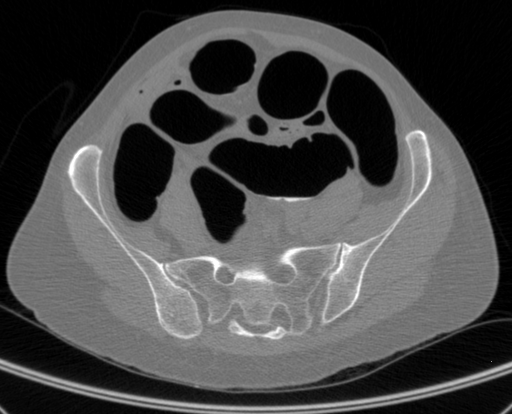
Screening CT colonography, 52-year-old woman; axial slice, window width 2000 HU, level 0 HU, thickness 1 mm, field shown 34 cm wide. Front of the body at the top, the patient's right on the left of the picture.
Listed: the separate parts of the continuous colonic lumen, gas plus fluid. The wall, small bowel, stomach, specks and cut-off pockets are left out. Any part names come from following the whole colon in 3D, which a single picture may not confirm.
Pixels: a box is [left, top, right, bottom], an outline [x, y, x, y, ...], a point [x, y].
Patient supine: fluid settles along the posterior wall.
Level: about 4 cm below the top of the iliac crests. The open lumen of the colon shows in 7 places.
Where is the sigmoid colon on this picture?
On the patient's right, [151, 91, 227, 142], 3.0 cm wide, gas-filled, no fluid; near the midline, outline [201, 168, 222, 177, 243, 194, 242, 222, 234, 228, 227, 239, 218, 239, 212, 234, 194, 191, 192, 176], 2.7 cm wide, gas only; near the midline, [210, 134, 352, 201], 3.5 cm wide, under 5% fluid, tagged (400 HU), up to 5 mm deep, fluid at [269, 195, 309, 201].
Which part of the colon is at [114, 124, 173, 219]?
Upper cecum or lowest ascending colon, 3.6 cm wide, no fluid.
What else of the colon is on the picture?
Transverse colon, near the midline, [190, 40, 254, 93], 3.3 cm wide, gas-filled, no fluid.
Transverse colon, on the patient's left, [258, 52, 326, 118], 4.0 cm wide, no fluid.
Sigmoid-descending junction, on the patient's left, outline [348, 70, 357, 71, 374, 83, 392, 115, 396, 159, 391, 177, 382, 184, 372, 183, 362, 173, 355, 143, 328, 111, 332, 83, 338, 74], 3.7 cm wide, filled with gas.